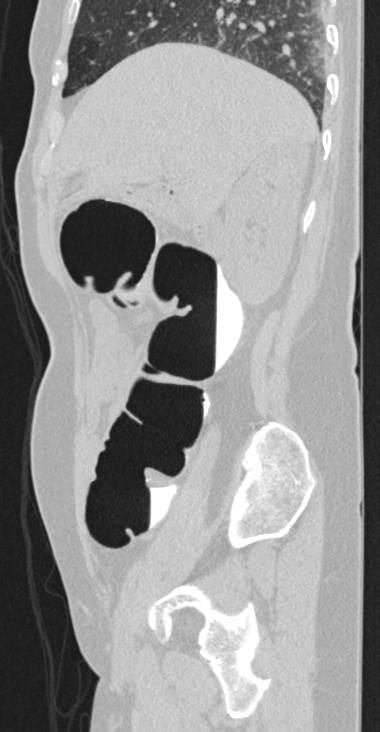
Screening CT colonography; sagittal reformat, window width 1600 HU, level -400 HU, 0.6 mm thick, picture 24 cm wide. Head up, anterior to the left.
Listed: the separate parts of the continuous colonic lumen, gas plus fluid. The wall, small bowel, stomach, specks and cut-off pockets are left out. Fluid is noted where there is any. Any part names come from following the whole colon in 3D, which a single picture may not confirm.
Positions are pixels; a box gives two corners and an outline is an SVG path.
Patient supine (lying on the back): fluid settles along the back wall.
The plane lies 6 cm right of the midline. The open lumen of the colon shows in 3 places.
| Part | Place | Width | Content |
| --- | --- | --- | --- |
| right colic (hepatic) flexure | x1=61 y1=200 x2=154 y2=292 | 4.7 cm | gas |
| cecum near the ascending colon | outline M143 379L157 384L194 386L206 393L209 405L193 442L181 449L183 465L176 474L169 475L152 466L143 468L147 489L170 485L176 488L164 515L151 529L137 534L126 526L128 542L110 547L90 533L87 498L92 482L97 479L100 453L106 449L105 443L118 417L124 412L137 424H143L126 406L134 386Z | 3.8 cm | about 10% fluid, tagged bright, near 930 HU, up to 18 mm deep, fluid at x1=201 y1=393 x2=209 y2=416 and x1=148 y1=485 x2=176 y2=528 |
| ascending colon near the right colic (hepatic) flexure | x1=144 y1=243 x2=242 y2=379 | 4.0 cm | 20% of it is fluid, tagged (890 HU), up to 19 mm deep, fluid at x1=213 y1=264 x2=242 y2=371 |